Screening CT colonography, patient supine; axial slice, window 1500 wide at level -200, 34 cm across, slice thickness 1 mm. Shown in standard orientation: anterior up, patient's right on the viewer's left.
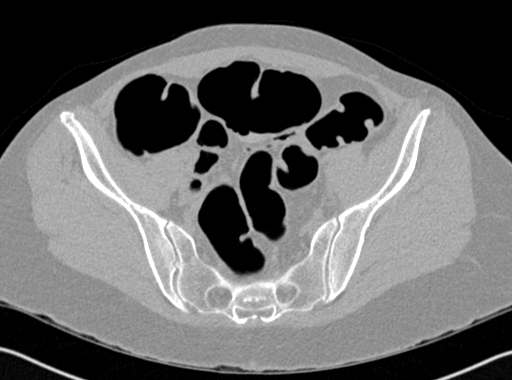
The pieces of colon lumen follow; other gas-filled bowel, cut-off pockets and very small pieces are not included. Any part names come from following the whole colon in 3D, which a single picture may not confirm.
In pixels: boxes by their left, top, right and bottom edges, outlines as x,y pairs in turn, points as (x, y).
The slice lies about 7 cm below the iliac crests. Colon lumen: 6 pieces.
| Part | Side | Place | Width | Content |
| --- | --- | --- | --- | --- |
| cecum | on the patient's right | (l=115, t=75, r=199, b=154) | 3.6 cm | gas-filled, no fluid |
| transverse colon | across the midline | (l=198, t=62, r=320, b=134) | 3.6 cm | gas-filled, no fluid |
| sigmoid colon | near the midline | outline (221,186,233,190,245,219,247,231,238,236,239,242,249,239,263,258,262,265,256,270,234,270,220,256,199,223,199,212,204,201,211,191) | 2.9 cm | filled with gas |
| sigmoid colon | near the midline | outline (258,152,265,152,270,156,270,177,267,187,279,196,284,207,281,220,283,231,275,238,254,227,240,186,240,178,246,163) | 2.3 cm | gas-filled, no fluid |
| sigmoid colon | on the patient's left | (l=277, t=146, r=317, b=188) | 1.8 cm | no fluid |
| sigmoid colon | on the patient's left | outline (355,92,367,96,379,106,382,112,381,120,375,124,371,117,365,118,363,125,366,135,360,140,352,139,346,142,337,134,335,136,337,145,322,144,319,148,316,147,308,138,307,129,334,110,343,113,345,106,340,100,341,97) | 1.8 cm | gas-filled, no fluid |
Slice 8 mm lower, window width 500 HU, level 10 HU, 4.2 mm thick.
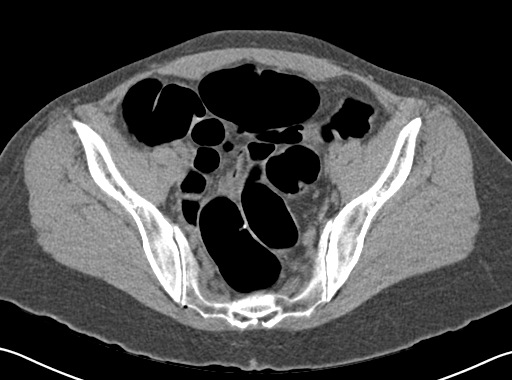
Colon lumen: 6 pieces.
| Part | Side | Place | Width | Content |
| --- | --- | --- | --- | --- |
| cecum | on the patient's right | (l=125, t=81, r=203, b=143) | 2.4 cm | no fluid |
| transverse colon | across the midline | (l=200, t=66, r=317, b=130) | 3.4 cm | filled with gas |
| sigmoid colon | near the midline | outline (217,200,234,205,242,221,236,231,239,234,246,231,274,257,278,269,272,280,240,289,224,276,205,243,201,229,203,210) | 3.2 cm | no fluid |
| sigmoid colon | near the midline | (l=242, t=186, r=296, b=245) | 2.6 cm | filled with gas |
| sigmoid colon | near the midline | (l=267, t=147, r=318, b=191) | 1.9 cm | no fluid |
| sigmoid colon | on the patient's left | (l=333, t=104, r=369, b=136) | 1.8 cm | no fluid |
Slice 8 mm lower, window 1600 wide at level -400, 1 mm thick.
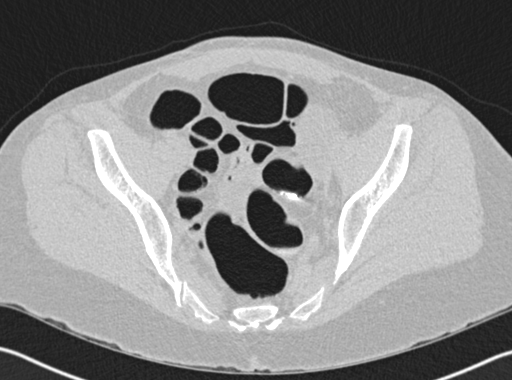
The open lumen of the colon shows in 6 places.
| Part | Side | Place | Width | Content |
| --- | --- | --- | --- | --- |
| cecum | on the patient's right | (l=151, t=91, r=199, b=127) | 2.4 cm | filled with gas |
| sigmoid colon near the rectum | near the midline | outline (218,214,227,216,233,225,285,263,287,272,280,290,262,296,258,293,253,297,249,292,236,291,222,277,206,238,208,222) | 3.3 cm | gas only |
| transverse colon | near the midline | (l=209, t=73, r=282, b=123) | 3.2 cm | gas-filled, no fluid |
| sigmoid colon | near the midline | outline (258,190,268,194,272,201,281,208,285,216,283,222,286,225,299,230,301,234,299,244,270,245,257,235,249,222,247,209,250,195) | 2.3 cm | gas-filled, no fluid |
| sigmoid colon | near the midline | outline (275,160,282,160,298,171,301,169,305,171,310,178,311,185,304,194,302,195,295,190,286,188,272,187,265,182,263,170,269,163) | 1.9 cm | gas-filled; some tagged residue lies along the wall |
| transverse colon | on the patient's left | (l=287, t=85, r=306, b=116) | 1.2 cm | no fluid |